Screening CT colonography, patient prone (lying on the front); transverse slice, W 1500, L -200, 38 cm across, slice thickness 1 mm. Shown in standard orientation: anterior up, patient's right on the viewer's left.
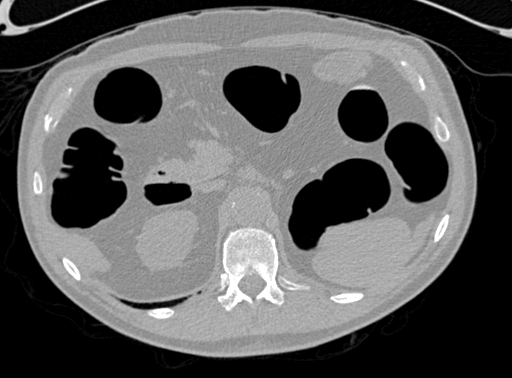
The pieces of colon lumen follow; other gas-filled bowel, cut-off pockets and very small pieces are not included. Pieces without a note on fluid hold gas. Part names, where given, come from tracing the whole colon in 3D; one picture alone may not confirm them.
Pixels: a box is [left, top, right, bottom], an outline [x, y, x, y, ...], a point [x, y].
The slice lies about 15 cm above the iliac crests. The open lumen of the colon shows in 6 places.
Colon, on the patient's right, at [51, 128, 126, 227]: 4.0 cm wide. Colon, on the patient's right, at [94, 68, 161, 122]: 3.9 cm wide. Colon, near the midline, at [223, 66, 299, 132]: 4.0 cm wide. Colon, on the patient's left, at outline [350, 159, 368, 160, 382, 168, 389, 186, 387, 200, 374, 211, 367, 207, 367, 215, 361, 218, 327, 225, 314, 246, 299, 247, 289, 229, 296, 196, 307, 184, 321, 181, 328, 170]: 4.0 cm wide. Colon, on the patient's left, at [338, 87, 387, 141]: 3.5 cm wide, gas, with bright residue at its wall. Colon, on the patient's left, at [385, 123, 447, 201]: 3.5 cm wide.
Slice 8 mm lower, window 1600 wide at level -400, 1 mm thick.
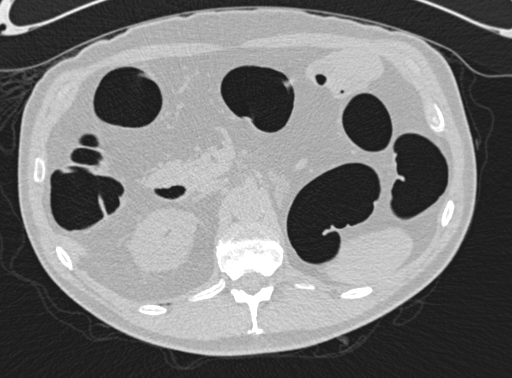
Colon lumen: 8 pieces.
Colon, on the patient's right, at [51, 167, 122, 229]: 3.5 cm wide. Colon, on the patient's right, at [72, 149, 100, 164]: 1.0 cm wide. Colon, on the patient's right, at [81, 135, 96, 145]: 0.8 cm wide. Colon, on the patient's right, at [94, 67, 161, 126]: 4.0 cm wide. Colon, near the midline, at [221, 66, 293, 131]: 3.8 cm wide. Colon, on the patient's left, at outline [355, 163, 369, 167, 377, 177, 379, 191, 371, 212, 356, 223, 342, 227, 332, 223, 324, 228, 323, 236, 332, 232, 338, 235, 336, 252, 321, 262, 304, 260, 292, 245, 287, 229, 295, 198, 324, 173]: 4.2 cm wide. Colon, on the patient's left, at [343, 94, 391, 150]: 3.4 cm wide. Colon, on the patient's left, at [391, 134, 447, 217]: 3.2 cm wide.
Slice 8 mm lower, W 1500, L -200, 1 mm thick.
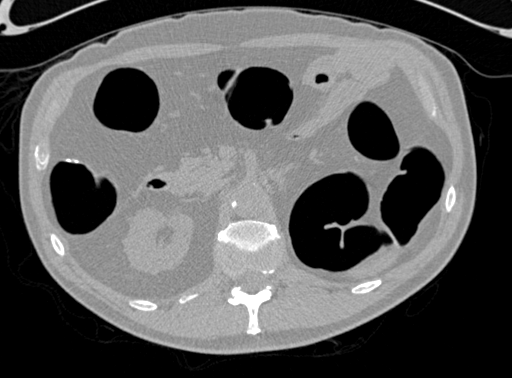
7 separate pieces of colon lumen.
Colon, on the patient's right, at [50, 162, 115, 233]: 3.8 cm wide, gas-filled; some tagged residue lies along the wall. Colon, on the patient's right, at [94, 68, 158, 131]: 4.5 cm wide. Colon, near the midline, at [218, 71, 232, 88]: 0.7 cm wide. Colon, near the midline, at [228, 67, 292, 128]: 3.8 cm wide. Colon, on the patient's left, at outline [347, 173, 364, 184, 366, 209, 356, 219, 344, 224, 328, 222, 323, 229, 340, 230, 340, 249, 345, 246, 345, 232, 357, 226, 372, 227, 391, 241, 381, 243, 346, 269, 310, 266, 293, 247, 289, 230, 292, 210, 314, 183]: 3.5 cm wide. Colon, on the patient's left, at [348, 102, 398, 159]: 3.2 cm wide. Colon, on the patient's left, at outline [415, 148, 425, 149, 434, 156, 441, 166, 443, 182, 437, 200, 419, 220, 409, 239, 400, 243, 383, 220, 381, 202, 391, 182, 407, 173, 405, 168, 401, 169, 401, 164]: 3.4 cm wide.